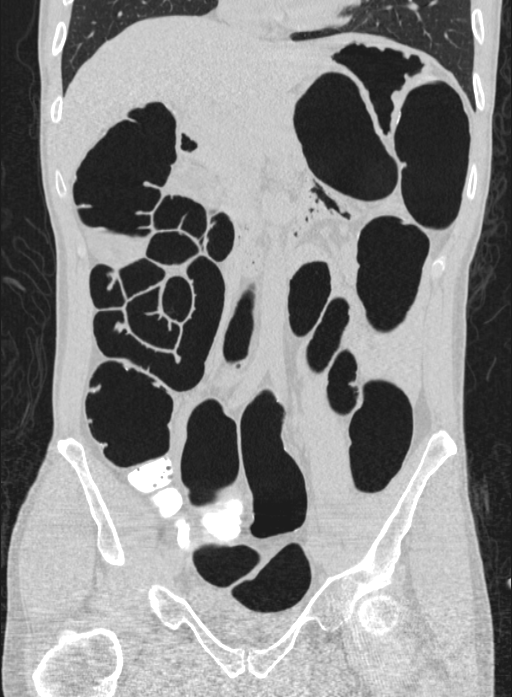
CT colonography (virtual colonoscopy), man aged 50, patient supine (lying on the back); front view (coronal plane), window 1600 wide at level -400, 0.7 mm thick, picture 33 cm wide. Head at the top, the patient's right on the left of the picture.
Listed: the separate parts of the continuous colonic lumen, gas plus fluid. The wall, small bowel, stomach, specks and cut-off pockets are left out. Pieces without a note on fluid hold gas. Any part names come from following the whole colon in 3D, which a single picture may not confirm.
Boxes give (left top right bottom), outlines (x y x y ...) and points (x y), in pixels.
The open lumen of the colon shows in 14 places.
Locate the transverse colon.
On the patient's left, (294 73 396 199), 4.7 cm wide; left colic (splenic) flexure running into the transverse colon, on the patient's left, (395 82 469 228), 4.7 cm wide.
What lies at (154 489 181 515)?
Cecum near the ascending colon, 1.4 cm wide, filled with fluid, contrast-tagged, about 1500 HU.
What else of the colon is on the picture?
Hepatic flexure running into the ascending colon, on the patient's right, (74 103 175 235), 4.2 cm wide.
Ascending colon, on the patient's right, (86 361 172 466), 4.7 cm wide.
Upper cecum or lowest ascending colon, on the patient's right, (127 459 172 489), 1.7 cm wide, fluid-filled, almost no gas, tagged bright, near 1200 HU.
Cecum, on the patient's right, (175 520 189 547), 0.8 cm wide, fluid-filled, almost no gas, contrast-tagged, about 1500 HU.
Sigmoid colon, on the patient's right, (181 400 238 504), 3.6 cm wide.
Sigmoid colon, on the patient's right, (194 546 258 585), 2.4 cm wide.
Cecum, near the midline, (226 502 241 513), 0.5 cm wide, filled with fluid, contrast-tagged, about 1350 HU.
Sigmoid colon, near the midline, outline (291 543 301 549 310 575 308 587 296 603 280 610 261 611 250 609 233 595 236 586 255 579 271 559), 3.1 cm wide.
Sigmoid colon, near the midline, (241 391 306 537), 3.4 cm wide.
Junction of the sigmoid and descending colon, on the patient's left, (349 381 412 491), 4.0 cm wide.
Descending colon, on the patient's left, (357 216 428 330), 4.2 cm wide.